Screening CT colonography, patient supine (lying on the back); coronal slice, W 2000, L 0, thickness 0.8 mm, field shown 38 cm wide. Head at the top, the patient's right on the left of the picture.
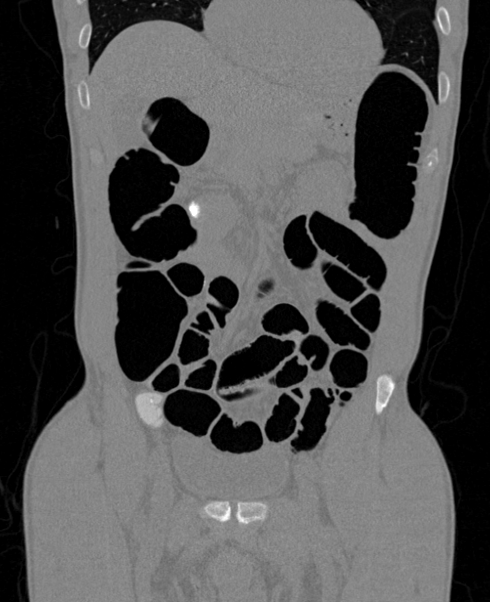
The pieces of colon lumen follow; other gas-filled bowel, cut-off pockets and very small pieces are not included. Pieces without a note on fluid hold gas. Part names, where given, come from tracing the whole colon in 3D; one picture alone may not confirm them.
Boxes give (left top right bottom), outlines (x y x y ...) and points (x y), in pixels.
The open lumen of the colon shows in 10 places.
| Part | Side | Place | Width |
| --- | --- | --- | --- |
| transverse colon | on the patient's right | (109 148 195 261) | 4.4 cm |
| cecum | on the patient's right | (115 271 186 380) | 4.9 cm |
| cecum near the ascending colon | on the patient's right | (128 262 148 267) | 0.4 cm |
| hepatic flexure | on the patient's right | (148 97 208 165) | 3.9 cm |
| sigmoid colon | on the patient's right | (164 390 219 435) | 3.0 cm |
| sigmoid colon | near the midline | (211 415 261 453) | 2.1 cm |
| sigmoid colon | near the midline | outline (283 394 290 397 298 405 298 411 293 417 295 424 292 432 285 438 275 441 268 437 265 428 267 421 273 415 275 405 279 404 279 398) | 2.1 cm |
| sigmoid colon | on the patient's left | outline (315 388 320 389 327 398 331 397 328 390 330 389 333 397 332 401 327 404 329 410 324 422 325 429 313 446 306 449 297 449 292 445 291 441 299 436 298 431 304 429 301 421 311 400 312 395 310 392) | 1.7 cm |
| junction of the sigmoid and descending colon | on the patient's left | (330 349 366 387) | 2.7 cm |
| left colic (splenic) flexure running into the transverse colon | on the patient's left | (349 72 427 238) | 5.0 cm |